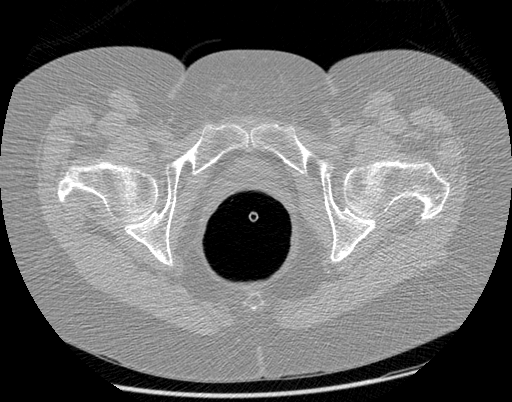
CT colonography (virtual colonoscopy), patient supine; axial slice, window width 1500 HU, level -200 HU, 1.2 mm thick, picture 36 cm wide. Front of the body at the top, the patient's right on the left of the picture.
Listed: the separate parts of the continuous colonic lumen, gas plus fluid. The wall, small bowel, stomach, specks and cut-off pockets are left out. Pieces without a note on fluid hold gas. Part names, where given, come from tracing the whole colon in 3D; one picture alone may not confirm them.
Positions are pixels; a box gives two corners and an outline is an SVG path.
Level: about 15 cm below the iliac crests. The open lumen of the colon shows in one place.
1. Rectum, near the midline: x1=203 y1=191 x2=290 y2=280; 5.8 cm wide.
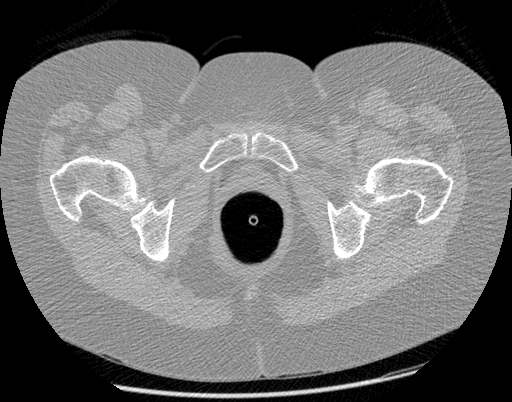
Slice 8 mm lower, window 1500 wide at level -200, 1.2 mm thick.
One piece of colon lumen.
1. Rectum, near the midline: x1=221 y1=193 x2=282 y2=262; 4.1 cm wide.
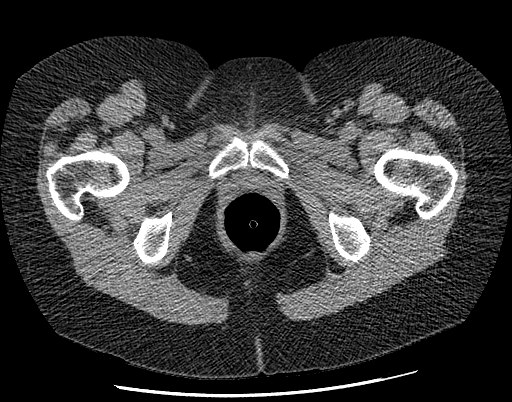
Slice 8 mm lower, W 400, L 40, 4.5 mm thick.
Colon lumen: one piece.
1. Rectum, near the midline: x1=226 y1=195 x2=278 y2=248; 3.6 cm wide.